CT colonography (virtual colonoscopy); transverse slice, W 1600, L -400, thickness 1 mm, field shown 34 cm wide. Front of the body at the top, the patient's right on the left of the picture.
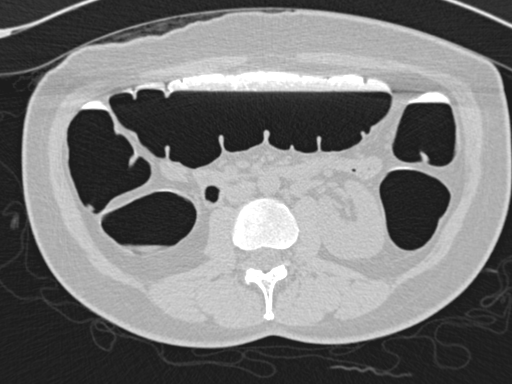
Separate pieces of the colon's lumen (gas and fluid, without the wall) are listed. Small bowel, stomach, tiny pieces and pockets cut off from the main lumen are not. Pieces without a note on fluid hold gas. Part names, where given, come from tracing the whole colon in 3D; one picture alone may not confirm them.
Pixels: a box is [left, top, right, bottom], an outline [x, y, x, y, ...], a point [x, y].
Patient prone: fluid settles along the anterior wall.
Height: about 8 cm above the top of the iliac crests. Colon lumen: 5 pieces.
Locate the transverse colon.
On the patient's right, outline [90, 102, 106, 107, 114, 134, 130, 145, 128, 167, 139, 158, 149, 166, 149, 175, 143, 183, 113, 196, 97, 212, 90, 203, 82, 201, 69, 165, 68, 129, 81, 106], 3.9 cm wide, under 5% fluid, tagged (530 HU), up to 7 mm deep, fluid at [81, 102, 106, 111]; across the midline, [110, 72, 390, 167], 4.8 cm wide, about 20% fluid, contrast-tagged, about 420 HU, up to 15 mm deep, fluid at [139, 72, 389, 93]; on the patient's left, [393, 93, 454, 165], 3.5 cm wide, 10% of it is fluid, tagged (510 HU), up to 8 mm deep, fluid at [411, 93, 447, 104].
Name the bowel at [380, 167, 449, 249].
Descending colon, 3.9 cm wide.
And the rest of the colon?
Ascending colon, on the patient's right, [102, 192, 195, 244], 3.5 cm wide.